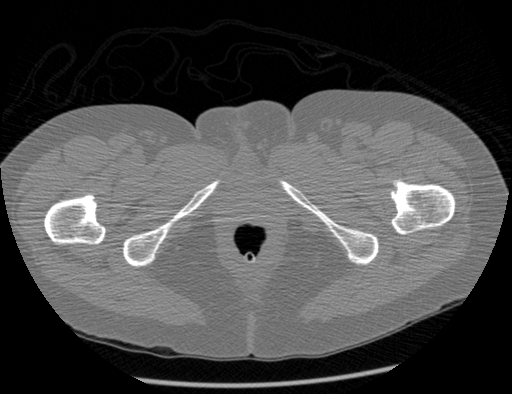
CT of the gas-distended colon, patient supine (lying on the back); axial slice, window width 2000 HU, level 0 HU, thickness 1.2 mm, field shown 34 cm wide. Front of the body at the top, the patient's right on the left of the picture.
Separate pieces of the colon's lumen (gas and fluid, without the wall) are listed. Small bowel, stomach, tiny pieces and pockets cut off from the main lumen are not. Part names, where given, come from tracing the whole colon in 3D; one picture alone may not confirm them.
In pixels: boxes by their left, top, right and bottom edges, outlines as x,y pairs in turn, points as (x, y).
The slice lies about 18 cm below the iliac crests. The open lumen of the colon shows in one place.
1. Rectum, near the midline: (l=235, t=225, r=264, b=251); 1.3 cm wide; no fluid.